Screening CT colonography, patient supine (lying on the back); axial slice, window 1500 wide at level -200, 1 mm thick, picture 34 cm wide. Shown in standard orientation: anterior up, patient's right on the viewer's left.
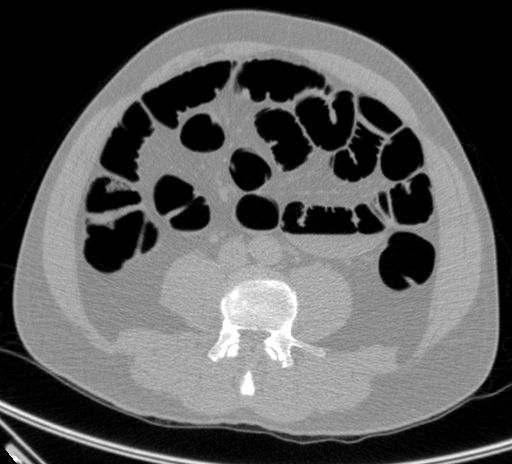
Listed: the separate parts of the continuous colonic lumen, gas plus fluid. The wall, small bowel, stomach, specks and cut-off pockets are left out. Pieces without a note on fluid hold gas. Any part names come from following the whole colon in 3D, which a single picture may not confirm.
In pixels: boxes by their left, top, right and bottom edges, outlines as x,y pairs in turn, points as (x, y).
Level: about 2 cm above the iliac crests. The open lumen of the colon shows in 4 places.
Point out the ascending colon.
On the patient's right, outline (137,211,141,212,142,223,131,255,125,258,117,269,105,271,96,268,85,255,86,241,90,237,88,227,104,226,113,230,116,221), 2.7 cm wide; on the patient's right, outline (102,178,109,180,104,185,106,193,113,193,115,191,136,192,139,196,139,200,136,203,128,203,102,211,88,210,88,195,97,179), 1.4 cm wide; on the patient's right, (l=142, t=223, r=156, b=251), 0.8 cm wide.
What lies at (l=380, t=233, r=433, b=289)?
Descending colon near the sigmoid colon, 2.8 cm wide.